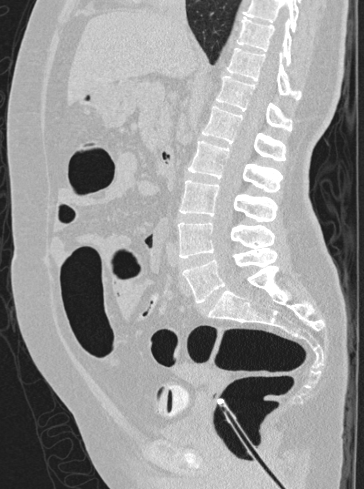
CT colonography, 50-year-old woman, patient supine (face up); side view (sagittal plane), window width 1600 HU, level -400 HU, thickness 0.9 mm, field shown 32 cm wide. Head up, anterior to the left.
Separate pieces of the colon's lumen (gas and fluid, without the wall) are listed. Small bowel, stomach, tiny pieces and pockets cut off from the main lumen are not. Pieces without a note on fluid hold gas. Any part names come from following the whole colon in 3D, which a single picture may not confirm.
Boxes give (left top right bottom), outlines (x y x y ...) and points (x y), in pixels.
The plane lies in the midline. 10 separate pieces of colon lumen.
1. Sigmoid colon: (61 247 112 356); 3.6 cm wide.
2. Transverse colon: (69 149 113 193); 3.5 cm wide.
3. Cecum: (113 250 139 278); 2.1 cm wide.
4. Sigmoid colon: (151 330 176 366); 2.1 cm wide.
5. Sigmoid colon: (168 385 189 412); 1.7 cm wide; 90% of it is fluid, tagged bright, near 290 HU, up to 18 mm deep, fluid at (170 385 189 412).
6. Sigmoid colon: (188 326 215 361); 2.2 cm wide.
7. Rectum: outline (218 406 224 416 223 420 229 424 245 449 246 454 249 455 251 459 247 459 240 456 239 457 230 450 224 439 220 436 215 427 216 426 214 422 214 413); 1.2 cm wide.
8. Upper rectum or lowest sigmoid colon: (215 329 304 371); 3.5 cm wide.
9. Rectum: outline (282 376 290 377 292 384 283 393 268 393 262 397 263 401 277 402 277 406 267 412 259 423 257 430 259 442 254 444 238 422 236 413 230 409 221 395 237 380); 3.2 cm wide; gas-filled; some tagged residue lies along the wall.
10. Loop of colon: outline (228 414 260 460 283 488 274 480 273 477 259 462 238 432); 0.3 cm wide.